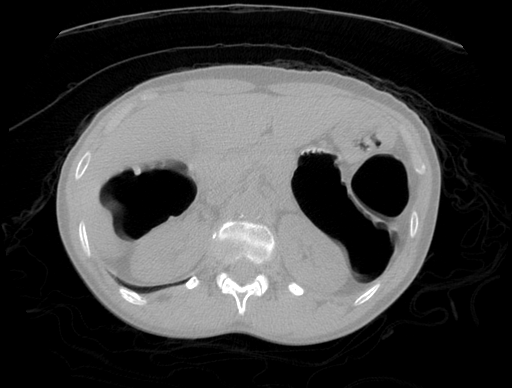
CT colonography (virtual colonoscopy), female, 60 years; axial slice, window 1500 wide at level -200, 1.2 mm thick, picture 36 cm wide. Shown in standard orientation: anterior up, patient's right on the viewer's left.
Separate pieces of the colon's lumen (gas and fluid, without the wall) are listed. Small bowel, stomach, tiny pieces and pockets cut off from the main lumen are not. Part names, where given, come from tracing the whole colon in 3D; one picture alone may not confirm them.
In pixels: boxes by their left, top, right and bottom edges, outlines as x,y pairs in turn, points as (x, y).
The fluid lies against the front wall of the bowel, so the patient is prone (lying on the front).
Height: about 13 cm above the iliac crests. 3 separate pieces of colon lumen.
| Part | Side | Place | Width | Content |
| --- | --- | --- | --- | --- |
| colon | on the patient's right | outline (153,170,170,170,187,178,195,190,194,196,179,214,170,214,134,238,123,230,122,221,118,218,122,216,123,206,104,191,110,180,124,172,131,171,135,177) | 3.7 cm | gas only |
| colon | on the patient's left | outline (312,146,325,146,331,151,332,164,338,169,347,197,377,229,388,233,392,252,384,269,374,278,352,267,345,245,319,228,294,194,292,180,301,152) | 3.4 cm | about 5% fluid, not tagged, about 60 HU, up to 7 mm deep, fluid at (l=301, t=146, r=331, b=155) |
| colon | on the patient's left | (l=352, t=156, r=407, b=216) | 3.6 cm | filled with gas |